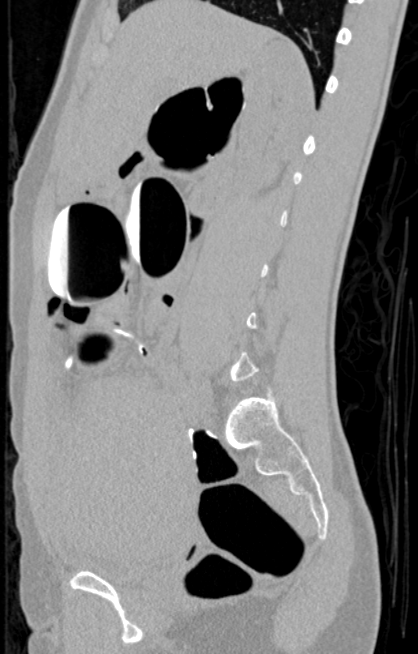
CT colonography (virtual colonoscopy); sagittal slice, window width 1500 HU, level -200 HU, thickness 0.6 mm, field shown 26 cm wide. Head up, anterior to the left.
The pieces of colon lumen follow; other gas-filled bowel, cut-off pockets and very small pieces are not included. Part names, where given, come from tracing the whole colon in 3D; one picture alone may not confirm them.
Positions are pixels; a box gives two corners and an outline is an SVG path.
The fluid lies against the front wall of the bowel, so the patient is prone.
The plane lies 3 cm right of the midline. 7 separate pieces of colon lumen.
1. Colon: x1=48 y1=204 x2=126 y2=297; 4.4 cm wide; about 25% fluid, tagged bright, near 770 HU, up to 15 mm deep, fluid at x1=48 y1=206 x2=72 y2=295.
2. Colon: x1=80 y1=335 x2=109 y2=361; 1.4 cm wide; gas only.
3. Colon: x1=123 y1=178 x2=185 y2=276; 3.6 cm wide; fluid fills about 20%, contrast-tagged, about 880 HU, up to 12 mm deep, fluid at x1=123 y1=184 x2=142 y2=260.
4. Colon: x1=148 y1=78 x2=242 y2=169; 4.0 cm wide; filled with gas.
5. Rectum: x1=185 y1=555 x2=251 y2=597; 2.5 cm wide; gas-filled, no fluid.
6. Colon: outline M200 431H203L211 439L216 440L231 459L236 466V472L233 475L216 479L215 481H201L198 475V454L194 447V435Z; 1.9 cm wide; gas-filled; some tagged residue lies along the wall.
7. Colon: outline M230 484H239L252 492L300 539L303 550L291 571L284 575L257 571L208 536L199 516L201 495L209 488Z; 3.8 cm wide; gas only.